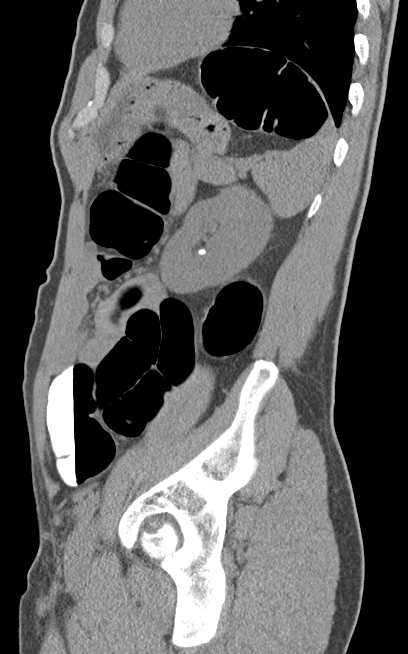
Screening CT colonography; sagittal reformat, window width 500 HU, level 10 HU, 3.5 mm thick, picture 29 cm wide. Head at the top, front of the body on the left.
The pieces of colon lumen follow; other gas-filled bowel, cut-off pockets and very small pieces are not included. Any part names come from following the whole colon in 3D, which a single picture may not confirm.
Boxes give (left top right bottom), outlines (x y x y ...) and points (x y), in pixels.
The fluid lies against the front wall of the bowel, so the patient is prone (face down).
The plane lies 7 cm left of the midline. Colon lumen: 6 pieces.
1. Colon: (47 366 113 484); 3.6 cm wide; fluid fills about 50%, tagged (580 HU), up to 22 mm deep, fluid at (47 366 77 484).
2. Colon: outline (106 191 114 191 128 205 160 218 161 230 158 237 153 240 148 236 138 242 139 246 148 248 144 254 129 256 114 246 100 244 92 237 92 232 96 233 98 230 91 216 91 209 96 199); 3.1 cm wide; gas-filled, no fluid.
3. Colon: outline (125 160 163 169 169 182 165 196 168 201 165 212 159 211 120 188 117 179); 2.5 cm wide; gas only.
4. Colon: (130 135 167 165); 1.9 cm wide; no fluid.
5. Colon: (202 49 325 138); 4.2 cm wide; gas-filled, no fluid.
6. Colon: (204 283 261 353); 3.4 cm wide; gas-filled, no fluid.